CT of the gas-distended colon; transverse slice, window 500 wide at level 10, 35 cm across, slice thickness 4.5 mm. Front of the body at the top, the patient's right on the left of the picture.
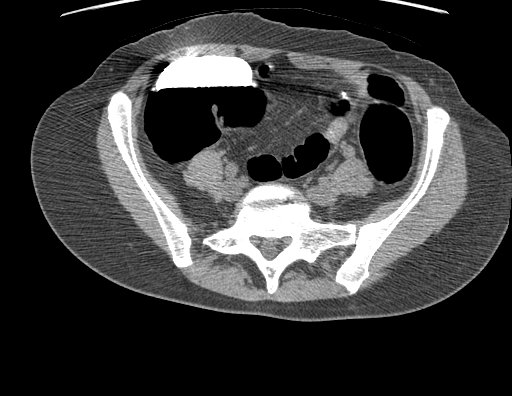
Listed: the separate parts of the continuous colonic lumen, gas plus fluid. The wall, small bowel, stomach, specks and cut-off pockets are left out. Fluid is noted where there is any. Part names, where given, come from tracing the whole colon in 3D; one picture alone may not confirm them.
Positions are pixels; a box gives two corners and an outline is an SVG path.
The fluid lies against the anterior wall of the bowel, so the patient is prone (face down).
Height: about 3 cm below the iliac crests. The open lumen of the colon shows in 2 places.
Stretch from the ascending colon to the cecum, on the patient's right, at x1=145 y1=55 x2=262 y2=159: 4.4 cm wide, 35% of it is fluid, tagged (1190 HU), up to 26 mm deep, fluid at x1=156 y1=55 x2=252 y2=92. Junction of the sigmoid and descending colon, on the patient's left, at x1=361 y1=108 x2=411 y2=180: 3.4 cm wide.